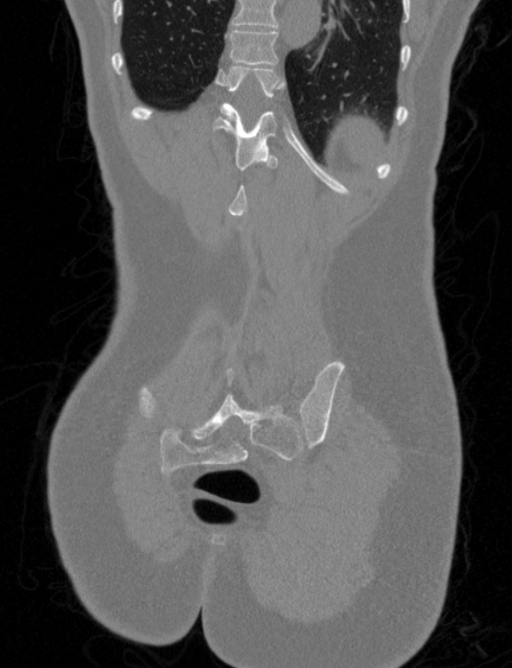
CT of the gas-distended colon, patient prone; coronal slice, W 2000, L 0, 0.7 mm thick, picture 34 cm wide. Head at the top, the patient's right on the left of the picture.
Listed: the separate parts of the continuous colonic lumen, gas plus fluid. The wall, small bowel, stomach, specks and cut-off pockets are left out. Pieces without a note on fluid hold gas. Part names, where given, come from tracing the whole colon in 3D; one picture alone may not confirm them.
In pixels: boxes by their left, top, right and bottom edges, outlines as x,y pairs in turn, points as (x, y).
Colon lumen: 2 pieces.
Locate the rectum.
(l=195, t=501, r=232, b=522), 1.3 cm wide.
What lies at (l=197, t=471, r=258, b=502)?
Upper rectum or lowest sigmoid colon, 2.0 cm wide.